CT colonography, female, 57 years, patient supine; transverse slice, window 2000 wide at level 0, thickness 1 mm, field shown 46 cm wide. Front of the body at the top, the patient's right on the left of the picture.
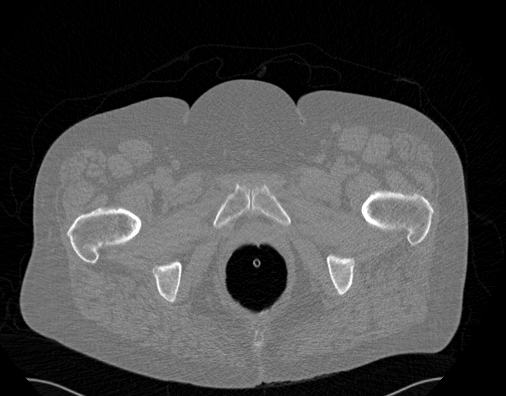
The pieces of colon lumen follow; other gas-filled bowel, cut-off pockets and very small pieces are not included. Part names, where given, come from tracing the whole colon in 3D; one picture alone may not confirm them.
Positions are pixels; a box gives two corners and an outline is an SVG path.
Level: about 18 cm below the iliac crests. The open lumen of the colon shows in one place.
1. Rectum, near the midline: x1=226 y1=245 x2=286 y2=310; 5.2 cm wide; gas only.